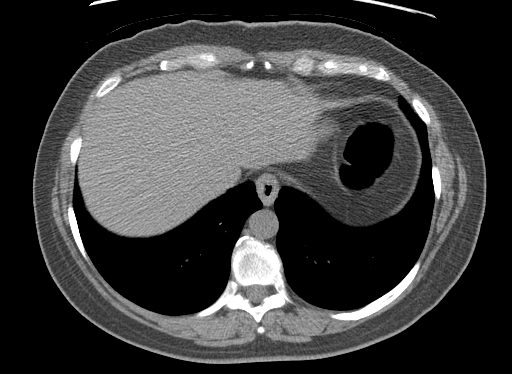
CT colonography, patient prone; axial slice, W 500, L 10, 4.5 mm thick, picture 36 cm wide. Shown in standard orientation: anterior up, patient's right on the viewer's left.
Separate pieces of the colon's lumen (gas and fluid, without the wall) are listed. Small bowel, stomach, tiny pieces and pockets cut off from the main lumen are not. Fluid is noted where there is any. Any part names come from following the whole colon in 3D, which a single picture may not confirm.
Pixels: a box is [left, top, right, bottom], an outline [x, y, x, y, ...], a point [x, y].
Height: about 21 cm above the top of the iliac crests. One piece of colon lumen.
Left colic (splenic) flexure, on the patient's left, at [342, 125, 389, 186]: 2.9 cm wide.